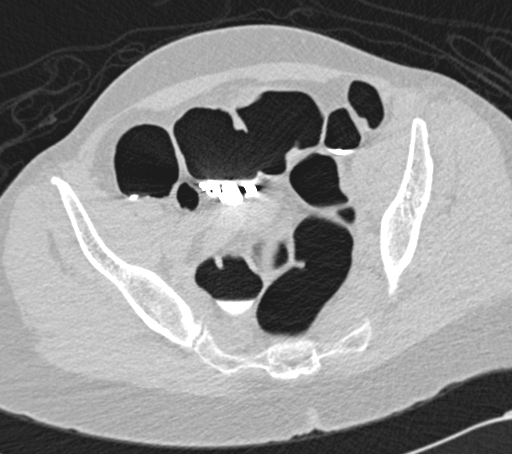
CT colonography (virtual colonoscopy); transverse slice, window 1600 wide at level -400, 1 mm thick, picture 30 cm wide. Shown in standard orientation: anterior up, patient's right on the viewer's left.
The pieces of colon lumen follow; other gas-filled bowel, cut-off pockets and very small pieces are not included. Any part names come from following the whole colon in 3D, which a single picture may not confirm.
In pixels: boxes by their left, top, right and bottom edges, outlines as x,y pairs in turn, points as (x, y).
Patient supine (face up): fluid settles along the posterior wall.
The slice lies about 8 cm below the top of the iliac crests. Colon lumen: 9 pieces.
1. Colonic loop, on the patient's right: (l=115, t=125, r=177, b=199); 3.6 cm wide; under 5% fluid, contrast-tagged, about 840 HU, up to 5 mm deep, fluid at (l=128, t=192, r=141, b=199).
2. Colonic loop, across the midline: outline (266,92,307,95,322,119,317,143,300,148,296,140,283,155,283,171,255,171,255,184,261,187,255,195,236,204,223,202,205,191,200,185,202,179,189,171,174,133,175,124,191,109,220,110,228,114,234,130,247,133,237,110,248,107); 3.8 cm wide; about 15% fluid, tagged (2560 HU), up to 22 mm deep, fluid at (l=200, t=168, r=261, b=204).
3. Colonic loop, on the patient's right: (l=177, t=183, r=197, b=209); 1.1 cm wide; gas only.
4. Colonic loop, near the midline: (l=196, t=258, r=261, b=312); 2.5 cm wide; about 20% fluid, tagged bright, near 780 HU, up to 9 mm deep, fluid at (l=215, t=297, r=253, b=312).
5. Colonic loop: outline (311,218,341,227,351,237,350,264,345,277,305,329,292,334,266,330,257,316,261,299,285,273,305,267,306,262,296,258,294,234,304,220); 3.2 cm wide; no fluid.
6. Colonic loop, near the midline: (l=276, t=245, r=286, b=265); 0.6 cm wide; gas-filled, no fluid.
7. Colonic loop, on the patient's left: (l=290, t=154, r=346, b=205); 2.6 cm wide; no fluid.
8. Colonic loop, on the patient's left: (l=325, t=109, r=359, b=154); 1.9 cm wide; about 10% fluid, tagged (990 HU), up to 4 mm deep, fluid at (l=329, t=148, r=353, b=154).
9. Colonic loop, on the patient's left: (l=349, t=81, r=382, b=127); 1.6 cm wide; no fluid.